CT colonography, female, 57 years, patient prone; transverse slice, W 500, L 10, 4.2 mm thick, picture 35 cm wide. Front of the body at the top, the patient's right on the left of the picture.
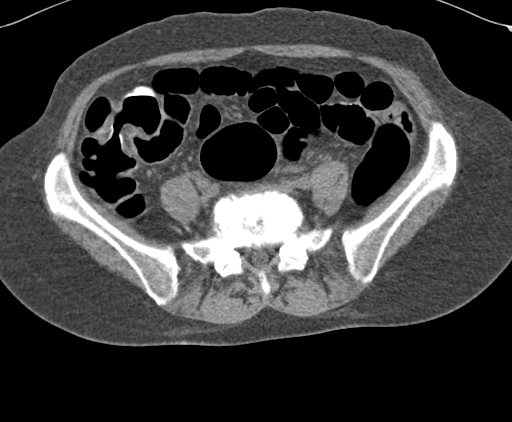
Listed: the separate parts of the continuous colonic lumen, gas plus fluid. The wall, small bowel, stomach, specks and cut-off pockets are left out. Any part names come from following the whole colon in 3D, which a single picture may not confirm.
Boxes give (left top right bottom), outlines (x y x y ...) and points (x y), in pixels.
Height: about 2 cm below the iliac crests. The open lumen of the colon shows in 7 places.
1. Stretch from the ascending colon to the cecum, on the patient's right: outline (139 88 152 92 158 119 151 131 131 121 123 122 117 129 118 148 126 158 133 161 133 165 114 171 108 180 118 182 126 179 133 181 134 186 115 197 107 198 85 178 95 180 98 177 96 169 86 167 84 162 94 163 99 155 96 151 84 153 83 144 90 139 100 149 103 148 114 137 115 123 125 110 128 95); 2.1 cm wide; 5% of it is fluid, tagged bright, near 360 HU, up to 7 mm deep, fluid at (128 88 152 97).
2. Cecum, on the patient's right: (86 99 107 128); 1.1 cm wide; filled with gas.
3. Ascending colon, on the patient's right: (119 196 142 215); 1.0 cm wide; gas only.
4. Sigmoid colon, near the midline: (201 123 275 179); 3.7 cm wide; filled with gas.
5. Sigmoid colon, near the midline: (286 130 303 155); 0.8 cm wide; no fluid.
6. Sigmoid colon, on the patient's left: outline (336 106 339 106 342 110 347 107 354 108 356 106 361 109 363 117 359 129 361 130 368 122 371 124 370 132 365 138 358 141 352 136 342 136 342 127 339 118 334 121 333 128 324 121 323 108 333 108); 1.5 cm wide; filled with gas.
7. Sigmoid-descending junction, on the patient's left: outline (387 127 397 129 407 143 405 165 373 198 359 198 354 192 353 185 356 172 380 132); 2.5 cm wide; no fluid.